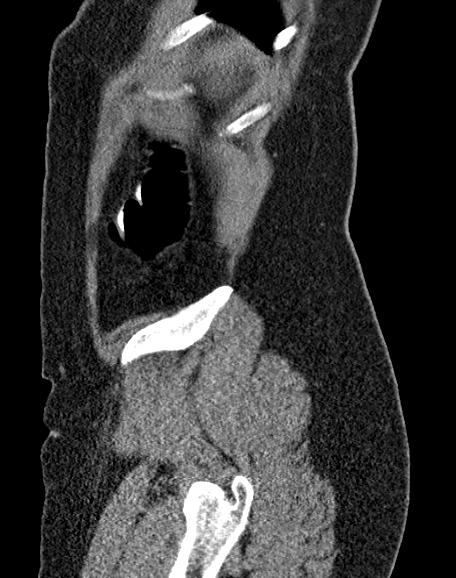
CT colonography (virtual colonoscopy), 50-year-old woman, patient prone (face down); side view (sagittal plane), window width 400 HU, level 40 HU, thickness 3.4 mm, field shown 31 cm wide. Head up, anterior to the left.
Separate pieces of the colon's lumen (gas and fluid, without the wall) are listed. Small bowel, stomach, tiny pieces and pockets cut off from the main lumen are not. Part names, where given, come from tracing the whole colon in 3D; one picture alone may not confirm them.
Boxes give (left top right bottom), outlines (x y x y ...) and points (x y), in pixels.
The plane lies 13 cm left of the midline. One piece of colon lumen.
| Part | Place | Width | Content |
| --- | --- | --- | --- |
| transverse colon | outline (162 150 177 156 177 166 173 170 182 178 180 201 184 206 184 219 176 237 155 249 141 249 130 241 126 229 121 227 119 214 125 211 130 201 144 207 144 201 137 194 143 190 154 169 154 158 162 154) | 2.9 cm | a little fluid, tagged (640 HU), up to 4 mm deep, fluid at (137 191 142 199) and (119 212 124 226) |